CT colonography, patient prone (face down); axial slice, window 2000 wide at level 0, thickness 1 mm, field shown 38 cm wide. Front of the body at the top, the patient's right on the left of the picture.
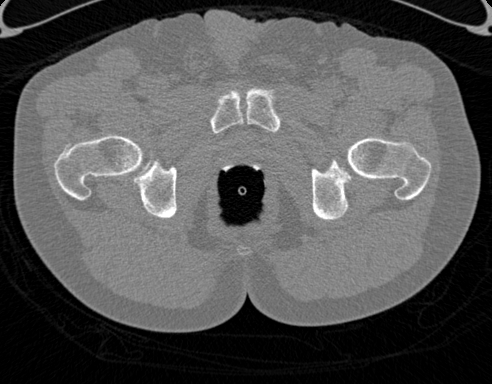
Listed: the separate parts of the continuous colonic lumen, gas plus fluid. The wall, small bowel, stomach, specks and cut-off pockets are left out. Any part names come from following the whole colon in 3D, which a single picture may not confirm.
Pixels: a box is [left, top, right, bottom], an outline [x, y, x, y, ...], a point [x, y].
Height: about 17 cm below the top of the iliac crests. Colon lumen: one piece.
1. Rectum, near the midline: [218, 166, 264, 224]; 3.5 cm wide; a little fluid, tagged (750 HU), up to 5 mm deep, fluid at [222, 166, 229, 171].